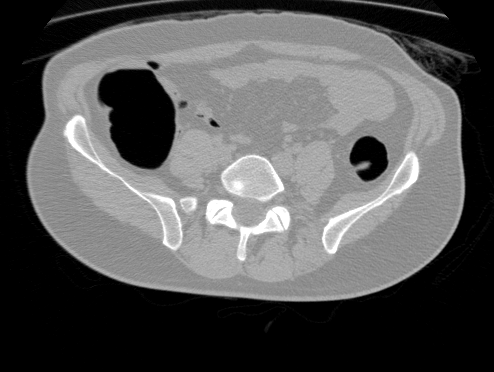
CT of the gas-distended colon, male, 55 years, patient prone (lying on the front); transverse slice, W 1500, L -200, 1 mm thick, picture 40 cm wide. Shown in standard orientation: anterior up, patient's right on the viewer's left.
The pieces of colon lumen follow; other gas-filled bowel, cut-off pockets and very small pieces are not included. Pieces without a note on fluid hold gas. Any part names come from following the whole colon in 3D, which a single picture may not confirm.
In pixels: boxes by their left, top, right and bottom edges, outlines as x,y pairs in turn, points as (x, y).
Height: about 3 cm below the top of the iliac crests. Colon lumen: 2 pieces.
1. Cecum, on the patient's right: (l=99, t=63, r=174, b=167); 4.9 cm wide; a trace of fluid.
2. Sigmoid-descending junction, on the patient's left: outline (364,137,374,138,383,145,386,153,387,162,385,168,372,179,364,179,358,174,360,171,364,171,370,167,372,163,368,159,360,160,356,163,352,163,350,159,356,142); 1.8 cm wide.
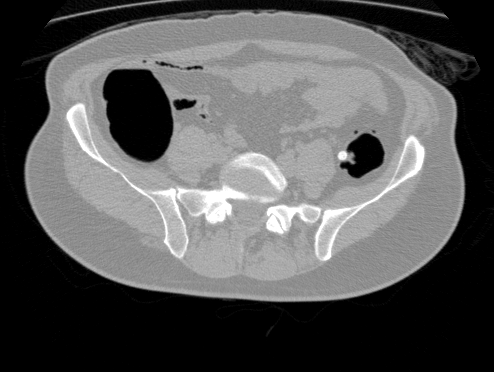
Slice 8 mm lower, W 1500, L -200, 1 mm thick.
2 separate pieces of colon lumen.
1. Cecum, on the patient's right: (l=103, t=60, r=172, b=160); 4.9 cm wide; fluid fills about 5%, untagged (10 HU), up to 8 mm deep, fluid at (l=117, t=60, r=147, b=69).
2. Sigmoid-descending junction, on the patient's left: outline (363,134,369,134,376,138,381,146,383,154,380,164,357,177,351,175,348,169,342,167,341,164,347,162,350,165,354,165,356,163,355,153,348,149,348,147); 2.2 cm wide.
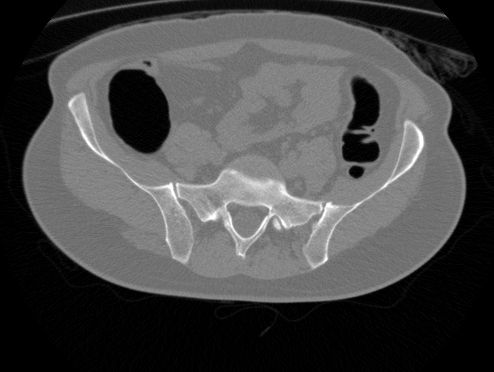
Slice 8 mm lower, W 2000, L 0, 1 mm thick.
The open lumen of the colon shows in 4 places.
1. Cecum, on the patient's right: (l=109, t=63, r=169, b=152); 4.5 cm wide; a trace of fluid.
2. Sigmoid-descending junction, on the patient's left: (l=343, t=133, r=378, b=161); 1.7 cm wide.
3. Sigmoid colon, on the patient's left: (l=349, t=80, r=378, b=129); 1.9 cm wide.
4. Sigmoid-descending junction, on the patient's left: (l=350, t=166, r=362, b=177); 0.8 cm wide.